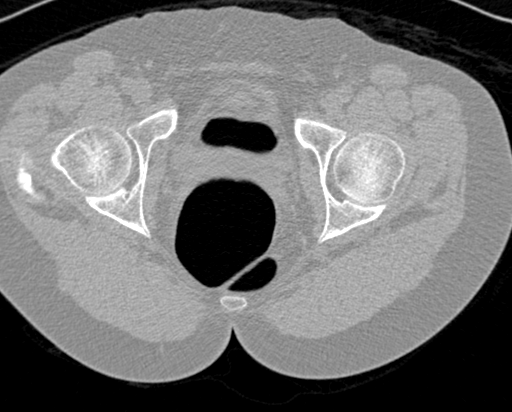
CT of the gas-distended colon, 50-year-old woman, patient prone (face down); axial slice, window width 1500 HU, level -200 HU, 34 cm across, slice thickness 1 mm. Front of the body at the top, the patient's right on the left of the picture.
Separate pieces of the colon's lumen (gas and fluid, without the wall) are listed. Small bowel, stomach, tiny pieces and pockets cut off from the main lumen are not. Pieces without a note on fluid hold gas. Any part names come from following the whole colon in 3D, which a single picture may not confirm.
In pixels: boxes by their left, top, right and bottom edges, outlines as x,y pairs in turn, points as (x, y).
Height: about 15 cm below the top of the iliac crests. The open lumen of the colon shows in 2 places.
Rectum, near the midline, at (l=175, t=180, r=274, b=286): 5.9 cm wide. Rectum near the sigmoid colon, near the midline, at outline (266,259,274,261,275,264,273,276,266,283,257,288,246,290,230,288,243,275): 1.3 cm wide.
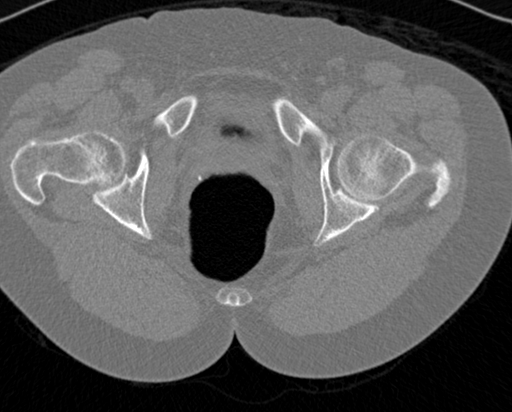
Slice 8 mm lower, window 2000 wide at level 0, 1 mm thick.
One piece of colon lumen.
Rectum, near the midline, at (l=190, t=175, r=273, b=280): 5.0 cm wide.
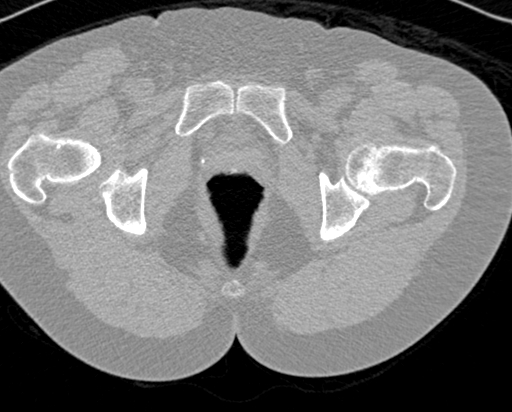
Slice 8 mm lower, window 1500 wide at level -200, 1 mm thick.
Colon lumen: one piece.
Rectum, near the midline, at outline (222,175,250,177,262,187,261,197,250,215,248,229,244,231,246,233,242,240,245,251,237,265,229,263,225,249,226,230,207,185,213,177): 2.9 cm wide.